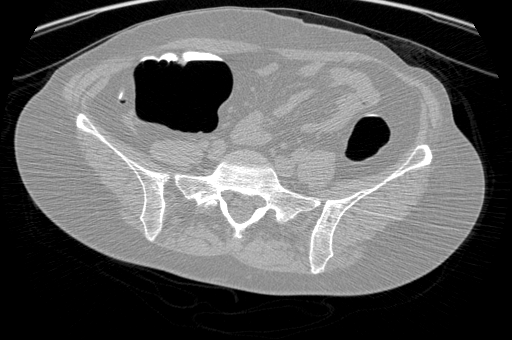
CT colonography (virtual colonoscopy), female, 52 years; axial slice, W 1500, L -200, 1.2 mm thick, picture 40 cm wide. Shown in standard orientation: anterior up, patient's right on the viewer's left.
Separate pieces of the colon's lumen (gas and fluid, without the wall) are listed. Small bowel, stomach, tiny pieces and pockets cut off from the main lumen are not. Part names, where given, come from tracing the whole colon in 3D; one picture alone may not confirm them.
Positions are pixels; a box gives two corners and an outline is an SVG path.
The fluid lies against the anterior wall of the bowel, so the patient is prone (lying on the front).
Level: about 4 cm below the top of the iliac crests. 2 separate pieces of colon lumen.
1. Cecum, on the patient's right: x1=134 y1=52 x2=232 y2=132; 5.8 cm wide; 10% of it is fluid, contrast-tagged, about 1020 HU, fluid at x1=140 y1=52 x2=222 y2=66.
2. Junction of the sigmoid and descending colon, on the patient's left: x1=346 y1=117 x2=389 y2=160; 2.6 cm wide; no fluid.